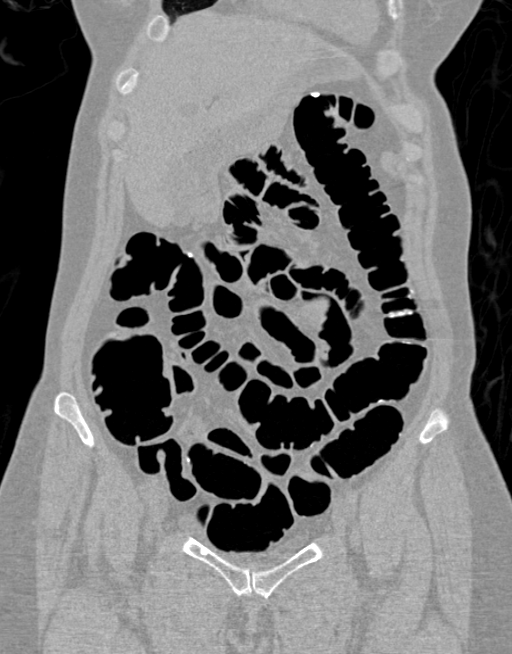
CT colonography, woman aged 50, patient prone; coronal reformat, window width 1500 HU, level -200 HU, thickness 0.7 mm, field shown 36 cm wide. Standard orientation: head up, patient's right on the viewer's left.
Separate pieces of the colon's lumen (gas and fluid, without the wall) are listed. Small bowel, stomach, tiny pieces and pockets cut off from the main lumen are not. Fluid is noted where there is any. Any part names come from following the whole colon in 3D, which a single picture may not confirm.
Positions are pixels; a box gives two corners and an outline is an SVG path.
The open lumen of the colon shows in 19 places.
1. Cecum, on the patient's right: x1=93 y1=336 x2=171 y2=444; 4.4 cm wide.
2. Transverse colon near the hepatic flexure, on the patient's right: outline M142 232L153 234L157 247L163 239L193 259L201 275L200 304L181 311L170 308L169 301L175 296L168 292L175 286L181 263L173 268L162 289H157L153 280L148 294H133L126 299L111 295L112 275L133 258L126 252L128 242Z; 2.5 cm wide.
3. Cecum, on the patient's right: x1=117 y1=307 x2=147 y2=327; 1.3 cm wide.
4. Transverse colon, on the patient's right: x1=172 y1=312 x2=204 y2=347; 1.2 cm wide.
5. Sigmoid colon, near the midline: outline M197 444L211 450L212 455L219 453L251 467L260 478L256 494L252 498H227L203 488L192 471L193 463L189 455L191 448Z; 2.8 cm wide.
6. Transverse colon, on the patient's right: outline M208 341L217 343L218 348L216 352L207 357L202 362H196L193 358V351Z; 1.0 cm wide.
7. Sigmoid colon, on the patient's right: x1=198 y1=506 x2=207 y2=521; 0.5 cm wide.
8. Transverse colon, on the patient's right: x1=205 y1=351 x2=227 y2=371; 0.7 cm wide.
9. Sigmoid colon, near the midline: outline M270 485L276 487L286 500L292 518L290 526L283 527L278 539H270L267 546L257 551H226L216 546L207 532L214 508L220 504H228L232 510L237 504L255 506L261 502Z; 3.1 cm wide.
10. Transverse colon, near the midline: x1=220 y1=363 x2=245 y2=390; 1.6 cm wide.
11. Transverse colon, near the midline: outline M252 380H258L269 388L268 405L279 395L287 403L293 398H304L314 409L315 401L319 399L332 427L303 448H294L292 440L287 448L282 440L277 448L265 447L256 436L261 422H249L239 404L243 390Z; 2.8 cm wide.
12. Sigmoid colon, on the patient's left: x1=288 y1=477 x2=329 y2=515; 2.2 cm wide.
13. Splenic flexure running into the transverse colon, on the patient's left: outline M308 96L334 97V105L329 101L322 113L332 118V129L344 131L335 142L346 144L342 149L345 155L351 149L361 152L365 162L360 165L369 167L367 179L378 185L367 195L381 192L385 197L381 204L389 208L379 217L395 216L398 228L391 236L400 240L398 259L406 273L403 282L380 290L370 283L369 273L378 267H364L359 261L361 250L351 245V230L340 220L342 205L334 203L325 190L326 184L317 179L315 167L297 139L294 111Z; 3.0 cm wide; gas, with bright residue at its wall.
14. Sigmoid colon, on the patient's left: x1=311 y1=456 x2=329 y2=476; 0.8 cm wide.
15. Sigmoid colon, on the patient's left: outline M378 406H390L399 413L402 424L396 440L371 464L349 477H341L323 459L321 450L337 440L343 431H353L354 423Z; 2.8 cm wide.
16. Transverse colon, on the patient's left: outline M396 342H418L421 344L416 345L425 349L417 378L408 384L406 393L400 398H378L356 412L349 410L348 418L339 420L325 398L327 390L334 392L335 380L353 364L366 358L378 361L381 347Z; 3.0 cm wide; almost all gas.
17. Splenic flexure, on the patient's left: x1=339 y1=97 x2=352 y2=120; 0.8 cm wide.
18. Splenic flexure, on the patient's left: x1=354 y1=105 x2=373 y2=128; 1.4 cm wide.
19. Transverse colon, on the patient's left: x1=382 y1=288 x2=425 y2=338; 2.5 cm wide; about 15% fluid, contrast-tagged, about 250 HU, fluid at x1=386 y1=308 x2=416 y2=317.